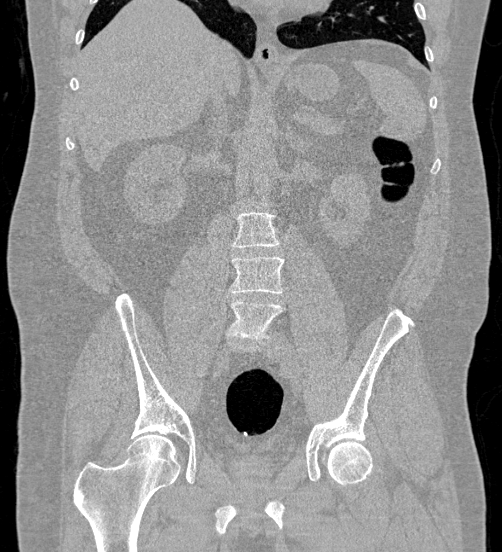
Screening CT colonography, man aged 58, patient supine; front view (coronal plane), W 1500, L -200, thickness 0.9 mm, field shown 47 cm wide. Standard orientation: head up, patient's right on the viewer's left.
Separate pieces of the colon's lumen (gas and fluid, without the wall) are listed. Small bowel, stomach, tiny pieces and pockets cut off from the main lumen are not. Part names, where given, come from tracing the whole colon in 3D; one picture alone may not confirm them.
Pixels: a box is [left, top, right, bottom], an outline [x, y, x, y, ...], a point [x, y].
The open lumen of the colon shows in 2 places.
| Part | Side | Place | Width | Content |
| --- | --- | --- | --- | --- |
| rectum near the sigmoid colon | near the midline | [227, 369, 282, 434] | 5.1 cm | gas-filled, no fluid |
| descending colon | on the patient's left | outline [378, 137, 404, 143, 411, 156, 411, 159, 407, 162, 413, 167, 412, 182, 407, 186, 405, 194, 399, 199, 388, 200, 383, 196, 382, 188, 384, 185, 396, 186, 398, 183, 385, 181, 382, 170, 388, 167, 404, 166, 406, 162, 401, 160, 383, 165, 373, 149, 374, 140] | 2.3 cm | filled with gas |